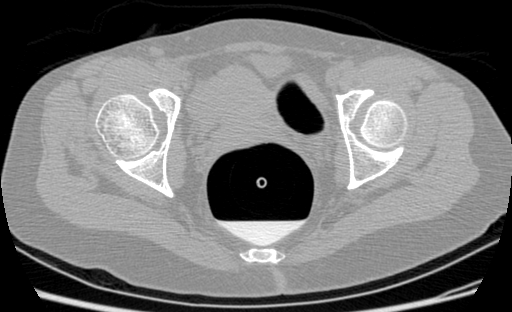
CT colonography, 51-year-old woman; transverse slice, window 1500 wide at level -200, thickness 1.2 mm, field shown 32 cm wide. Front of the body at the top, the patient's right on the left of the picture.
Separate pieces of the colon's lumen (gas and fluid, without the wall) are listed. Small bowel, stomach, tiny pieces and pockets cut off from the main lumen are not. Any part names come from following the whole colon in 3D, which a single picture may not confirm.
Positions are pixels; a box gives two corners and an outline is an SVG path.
Position: supine (face up), as the fluid layers on the posterior side.
The slice lies about 12 cm below the iliac crests. Colon lumen: 2 pieces.
| Part | Side | Place | Width | Content |
| --- | --- | --- | --- | --- |
| rectum near the sigmoid colon | across the midline | x1=207 y1=144 x2=312 y2=245 | 6.0 cm | fluid fills about 20%, tagged bright, near 430 HU, up to 18 mm deep, fluid at x1=215 y1=218 x2=305 y2=245 |
| sigmoid colon | near the midline | outline M289 84L297 86L318 111L322 120L320 129L304 133L287 123L278 108L277 99L279 93Z | 1.9 cm | gas-filled, no fluid |